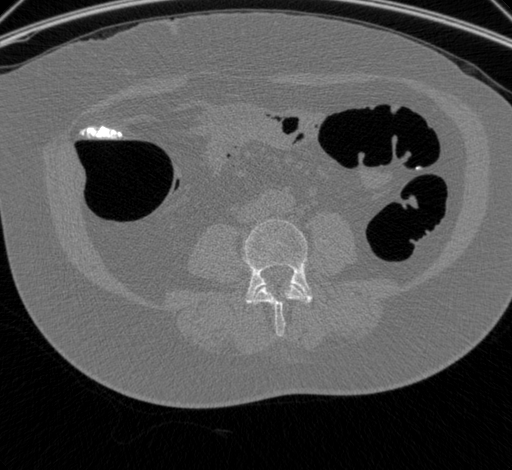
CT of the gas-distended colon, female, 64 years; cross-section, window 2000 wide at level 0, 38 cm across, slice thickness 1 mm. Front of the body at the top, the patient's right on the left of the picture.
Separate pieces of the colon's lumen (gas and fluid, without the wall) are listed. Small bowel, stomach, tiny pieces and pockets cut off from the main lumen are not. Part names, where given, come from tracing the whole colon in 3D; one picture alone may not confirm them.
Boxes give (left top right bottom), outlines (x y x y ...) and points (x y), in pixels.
Position: prone (face down), as the fluid layers on the front side.
Level: about 3 cm above the iliac crests. The open lumen of the colon shows in 3 places.
Cecum, on the patient's right, at (76 126 172 220): 5.8 cm wide, fluid fills about 10%, tagged (830 HU), up to 12 mm deep, fluid at (78 126 139 141). Transverse colon, on the patient's left, at (319 105 438 167): 3.3 cm wide, gas-filled, no fluid. Descending colon, on the patient's left, at outline (426 175 440 178 445 185 443 215 420 237 408 239 413 248 406 258 382 258 368 240 368 225 393 203 404 210 408 205 418 209 416 196 410 193 403 198 402 191 417 177): 3.1 cm wide, gas-filled, no fluid.